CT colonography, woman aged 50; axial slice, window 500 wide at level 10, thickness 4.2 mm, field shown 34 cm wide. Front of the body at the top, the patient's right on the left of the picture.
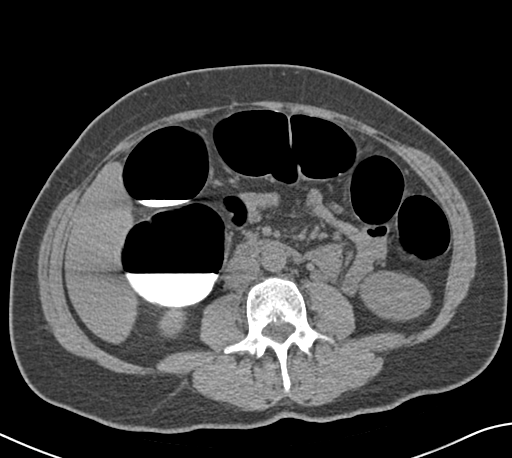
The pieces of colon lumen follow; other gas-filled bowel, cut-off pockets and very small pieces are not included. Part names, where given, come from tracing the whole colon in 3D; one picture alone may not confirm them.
Positions are pixels; a box gives two corners and an outline is an SVG path.
Position: supine (lying on the back), as the fluid layers on the posterior side.
Height: about 4 cm above the top of the iliac crests. Colon lumen: 5 pieces.
1. Transverse colon, on the patient's right: x1=124 y1=127 x2=207 y2=206; 4.8 cm wide; 5% of it is fluid, contrast-tagged, about 1480 HU, up to 5 mm deep, fluid at x1=140 y1=199 x2=183 y2=206.
2. Ascending colon near the hepatic flexure, on the patient's right: x1=124 y1=205 x2=222 y2=306; 5.7 cm wide; 30% of it is fluid, tagged bright, near 630 HU, up to 25 mm deep, fluid at x1=126 y1=270 x2=216 y2=306.
3. Transverse colon, across the midline: x1=215 y1=111 x2=353 y2=181; 4.2 cm wide; filled with gas.
4. Transverse colon, on the patient's left: x1=352 y1=157 x2=402 y2=222; 3.3 cm wide; gas-filled, no fluid.
5. Descending colon, on the patient's left: x1=399 y1=197 x2=448 y2=253; 2.9 cm wide; gas only.
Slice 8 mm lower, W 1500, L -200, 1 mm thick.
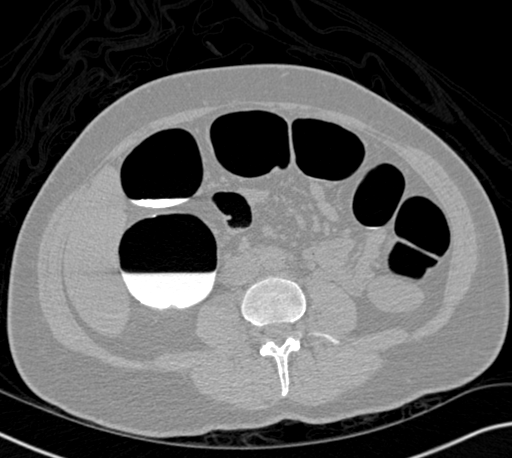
The open lumen of the colon shows in 7 places.
1. Ascending colon, on the patient's right: x1=119 y1=214 x2=216 y2=308; 6.0 cm wide; about 35% fluid, tagged (650 HU), up to 27 mm deep, fluid at x1=122 y1=269 x2=214 y2=308.
2. Transverse colon, on the patient's right: x1=121 y1=129 x2=202 y2=207; 4.6 cm wide; about 5% fluid, tagged (1470 HU), up to 7 mm deep, fluid at x1=133 y1=198 x2=183 y2=207.
3. Transverse colon, near the midline: x1=210 y1=111 x2=289 y2=176; 4.3 cm wide; no fluid.
4. Transverse colon, on the patient's left: x1=292 y1=119 x2=364 y2=179; 3.7 cm wide; filled with gas.
5. Transverse colon, on the patient's left: x1=353 y1=164 x2=404 y2=225; 2.8 cm wide; gas-filled, no fluid.
6. Descending colon, on the patient's left: outline M397 243L416 250L436 262L427 266L420 277L397 273L391 269L389 264V256Z; 1.9 cm wide; no fluid.
7. Descending colon, on the patient's left: x1=395 y1=197 x2=449 y2=255; 3.0 cm wide; no fluid.
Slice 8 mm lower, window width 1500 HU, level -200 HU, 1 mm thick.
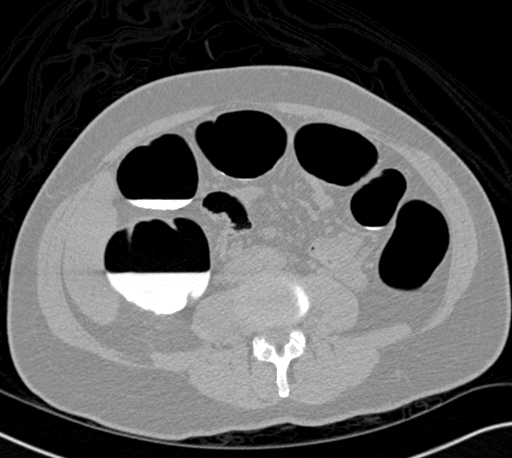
The open lumen of the colon shows in 6 places.
1. Ascending colon, on the patient's right: x1=105 y1=218 x2=209 y2=313; 5.4 cm wide; fluid fills about 40%, tagged bright, near 650 HU, up to 30 mm deep, fluid at x1=107 y1=269 x2=209 y2=313.
2. Transverse colon, on the patient's right: x1=117 y1=135 x2=197 y2=209; 4.4 cm wide; fluid fills about 10%, tagged (1490 HU), up to 8 mm deep, fluid at x1=131 y1=198 x2=190 y2=209.
3. Transverse colon, near the midline: x1=196 y1=111 x2=285 y2=177; 4.4 cm wide; gas-filled, no fluid.
4. Transverse colon, on the patient's left: x1=295 y1=124 x2=376 y2=185; 3.7 cm wide; filled with gas.
5. Transverse colon, on the patient's left: x1=351 y1=169 x2=405 y2=225; 2.7 cm wide; gas-filled; some tagged residue lies along the wall.
6. Descending colon, on the patient's left: x1=379 y1=200 x2=448 y2=289; 3.7 cm wide; filled with gas.